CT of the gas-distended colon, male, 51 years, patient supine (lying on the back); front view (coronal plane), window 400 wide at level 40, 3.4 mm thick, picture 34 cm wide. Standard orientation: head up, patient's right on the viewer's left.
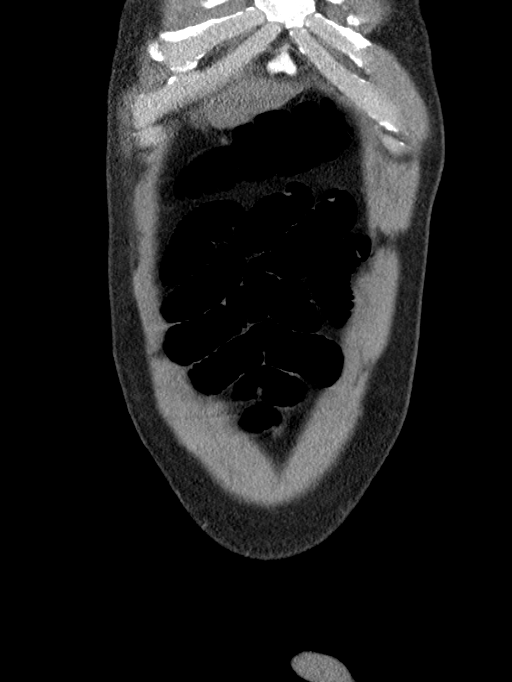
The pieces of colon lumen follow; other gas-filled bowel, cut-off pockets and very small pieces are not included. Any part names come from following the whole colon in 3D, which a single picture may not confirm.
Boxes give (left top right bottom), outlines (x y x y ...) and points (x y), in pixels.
Colon lumen: 3 pieces.
| Part | Side | Place | Width | Content |
| --- | --- | --- | --- | --- |
| hepatic flexure | on the patient's right | (183 173 197 193) | 0.8 cm | no fluid |
| transverse colon running into the hepatic flexure | on the patient's right | outline (216 158 230 177 231 182 225 186 219 185 212 169 206 163 205 168 210 176 213 185 210 189 204 189 196 178 193 169 201 162 205 163) | 0.9 cm | no fluid |
| transverse colon | on the patient's left | outline (310 105 320 114 324 105 330 106 343 124 346 143 340 147 334 137 330 139 336 154 323 157 317 143 319 160 315 162 310 157 310 167 306 168 300 160 297 172 279 173 276 158 272 157 272 173 267 173 260 163 262 175 257 176 248 163 249 175 245 174 232 153 237 144 235 134 250 126 257 130 256 120 269 114 287 114 296 126 295 112) | 2.8 cm | gas-filled, no fluid |